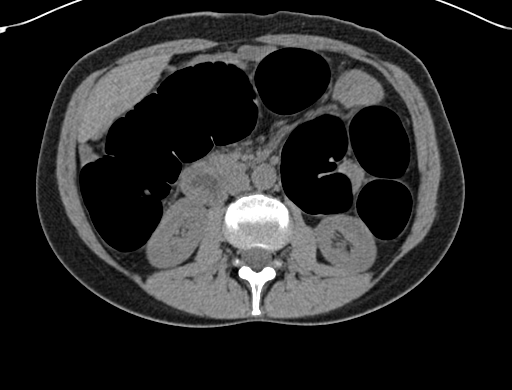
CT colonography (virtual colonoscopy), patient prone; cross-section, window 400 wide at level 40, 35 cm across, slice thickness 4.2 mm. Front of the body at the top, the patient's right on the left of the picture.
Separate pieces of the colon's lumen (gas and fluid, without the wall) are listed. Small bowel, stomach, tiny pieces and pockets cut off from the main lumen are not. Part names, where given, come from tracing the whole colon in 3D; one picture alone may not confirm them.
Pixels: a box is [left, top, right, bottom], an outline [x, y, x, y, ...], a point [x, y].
Level: about 7 cm above the iliac crests. 5 separate pieces of colon lumen.
Transverse colon running into the right colic (hepatic) flexure, on the patient's right, at outline [219, 63, 228, 71, 235, 68, 246, 80, 255, 107, 253, 126, 240, 138, 221, 144, 210, 133, 211, 146, 192, 160, 184, 161, 171, 148, 169, 152, 180, 167, 173, 181, 163, 179, 167, 191, 157, 195, 140, 184, 135, 190, 140, 202, 158, 203, 157, 222, 138, 246, 115, 247, 101, 234, 86, 204, 81, 183, 83, 169, 93, 164, 111, 173, 111, 167, 98, 161, 112, 164, 107, 157, 117, 157, 107, 151, 114, 124, 126, 119, 146, 98, 158, 96, 159, 88, 175, 73]: 4.7 cm wide, no fluid. Transverse colon, near the midline, at [256, 49, 327, 113]: 4.2 cm wide, gas-filled, no fluid. Sigmoid colon, on the patient's left, at [282, 118, 350, 212]: 3.0 cm wide, gas-filled, no fluid. Transverse colon, on the patient's left, at [351, 108, 407, 176]: 3.6 cm wide, filled with gas. Descending colon, on the patient's left, at [358, 181, 410, 237]: 3.4 cm wide, filled with gas.
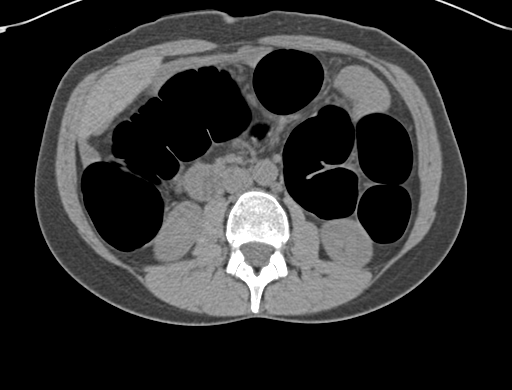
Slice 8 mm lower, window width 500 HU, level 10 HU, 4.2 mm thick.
The open lumen of the colon shows in 6 places.
Ascending colon near the right colic (hepatic) flexure, on the patient's right, at [83, 163, 161, 249]: 4.5 cm wide, filled with gas. Transverse colon running into the right colic (hepatic) flexure, on the patient's right, at outline [202, 69, 215, 69, 220, 76, 223, 73, 228, 77, 248, 113, 244, 127, 215, 140, 205, 126, 209, 143, 202, 153, 190, 159, 181, 159, 165, 143, 164, 148, 177, 163, 168, 177, 153, 171, 156, 179, 150, 178, 134, 169, 127, 157, 118, 156, 116, 130, 124, 123, 133, 124, 133, 117, 141, 117, 141, 110, 151, 100, 162, 104, 165, 100, 160, 92, 171, 79, 189, 71, 198, 75]: 3.8 cm wide, filled with gas. Transverse colon, near the midline, at [254, 50, 322, 113]: 4.1 cm wide, filled with gas. Sigmoid colon, on the patient's left, at [284, 107, 356, 217]: 3.1 cm wide, no fluid. Transverse colon, on the patient's left, at [358, 115, 411, 182]: 3.5 cm wide, gas-filled, no fluid. Descending colon, on the patient's left, at [359, 186, 409, 241]: 3.4 cm wide, gas-filled, no fluid.
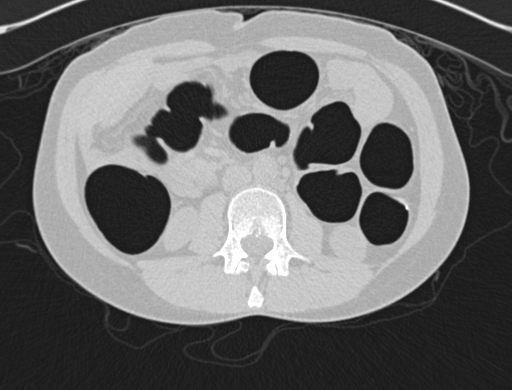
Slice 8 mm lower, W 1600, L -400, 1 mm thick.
The open lumen of the colon shows in 8 places.
Ascending colon near the right colic (hepatic) flexure, on the patient's right, at [85, 165, 169, 253]: 4.9 cm wide, no fluid. Transverse colon running into the right colic (hepatic) flexure, on the patient's right, at outline [184, 83, 196, 83, 208, 88, 211, 103, 221, 107, 224, 112, 210, 118, 199, 115, 201, 127, 197, 140, 185, 150, 175, 149, 162, 137, 155, 136, 166, 158, 157, 161, 150, 156, 147, 147, 137, 140, 148, 136, 147, 130, 159, 111, 171, 111, 167, 103, 168, 96]: 2.6 cm wide, gas only. Sigmoid colon, near the midline, at [230, 114, 288, 151]: 2.5 cm wide, gas-filled, no fluid. Transverse colon, near the midline, at [250, 51, 318, 109]: 3.9 cm wide, gas only. Sigmoid colon, on the patient's left, at [294, 102, 360, 168]: 3.2 cm wide, gas-filled, no fluid. Sigmoid colon, on the patient's left, at [297, 170, 360, 221]: 3.2 cm wide, filled with gas. Transverse colon, on the patient's left, at [360, 123, 412, 187]: 3.5 cm wide, gas only. Descending colon, on the patient's left, at [360, 193, 407, 244]: 3.1 cm wide, gas only.